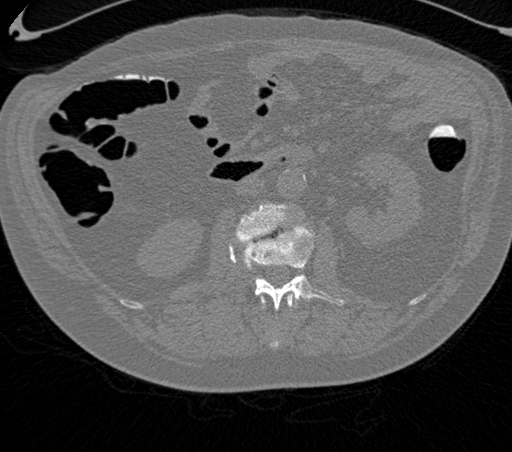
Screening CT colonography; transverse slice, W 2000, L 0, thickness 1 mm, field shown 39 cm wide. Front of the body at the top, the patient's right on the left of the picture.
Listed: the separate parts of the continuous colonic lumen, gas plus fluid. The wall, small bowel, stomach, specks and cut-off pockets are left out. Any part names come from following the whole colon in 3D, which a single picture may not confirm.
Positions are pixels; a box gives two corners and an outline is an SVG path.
The fluid lies against the front wall of the bowel, so the patient is prone.
The slice lies about 6 cm above the top of the iliac crests. 5 separate pieces of colon lumen.
1. Colon, on the patient's right: outline M60 151L71 152L88 166L101 169L108 180V186L98 183L96 187L100 193L111 192V204L91 225H82L79 221L98 214L94 211L70 214L42 173L47 168L46 164L40 165L42 155Z; 3.3 cm wide; gas-filled, no fluid.
2. Colon, on the patient's right: outline M120 75L163 78L165 100L118 113L114 119L88 117L83 123L82 134L100 125L111 126L114 130L95 146L82 141L81 133L75 136L53 128L50 123L53 114L68 120L66 111L59 107L72 93L81 91L83 86L112 81L113 77Z; 2.8 cm wide; fluid fills about 5%, tagged (480 HU), up to 7 mm deep, fluid at x1=113 y1=75 x2=162 y2=83.
3. Colon, on the patient's right: x1=99 y1=137 x2=124 y2=159; 1.4 cm wide; filled with gas.
4. Colon, on the patient's right: x1=168 y1=82 x2=178 y2=98; 0.7 cm wide; gas-filled, no fluid.
5. Colon, on the patient's left: x1=429 y1=125 x2=464 y2=170; 2.6 cm wide; about 25% fluid, tagged (810 HU), up to 12 mm deep, fluid at x1=430 y1=125 x2=459 y2=140.